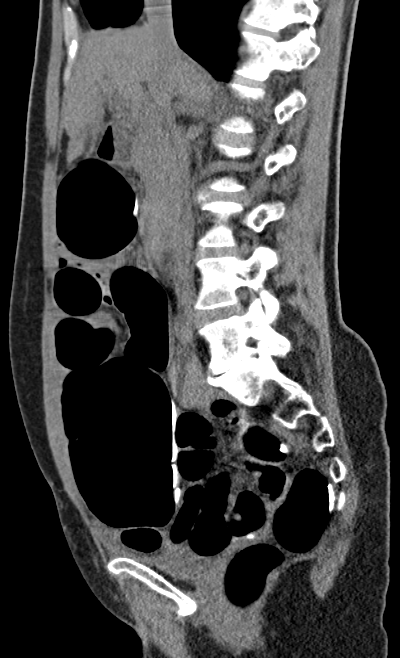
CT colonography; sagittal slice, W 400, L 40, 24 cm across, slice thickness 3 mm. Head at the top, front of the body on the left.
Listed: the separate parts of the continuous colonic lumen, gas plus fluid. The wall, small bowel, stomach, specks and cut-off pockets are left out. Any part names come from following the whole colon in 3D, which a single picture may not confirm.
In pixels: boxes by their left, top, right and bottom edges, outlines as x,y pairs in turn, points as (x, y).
Position: supine (lying on the back), as the fluid layers on the posterior side.
The plane lies 2 cm right of the midline. 8 separate pieces of colon lumen.
Colon at (l=58, t=167, r=135, b=256): 4.0 cm wide, filled with gas. Colon at (l=63, t=359, r=179, b=526): 5.8 cm wide, a little fluid, tagged bright, near 400 HU, up to 6 mm deep, fluid at (l=170, t=403, r=175, b=426) and (l=170, t=465, r=179, b=502). Colon at (l=177, t=414, r=210, b=446): 1.7 cm wide, filled with gas. Colon at (l=180, t=452, r=211, b=478): 1.6 cm wide, filled with gas. Colon at (l=213, t=401, r=230, b=414): 0.8 cm wide, no fluid. Rectum at outline (255,546,269,546,279,553,280,560,265,571,259,589,254,595,237,601,230,591,229,571,232,563,240,554): 2.0 cm wide, gas only. Colon at (l=248, t=431, r=281, b=457): 1.2 cm wide, filled with gas. Colon at (l=275, t=472, r=333, b=551): 2.8 cm wide, 5% of it is fluid, contrast-tagged, about 640 HU, up to 5 mm deep, fluid at (l=325, t=483, r=333, b=514).